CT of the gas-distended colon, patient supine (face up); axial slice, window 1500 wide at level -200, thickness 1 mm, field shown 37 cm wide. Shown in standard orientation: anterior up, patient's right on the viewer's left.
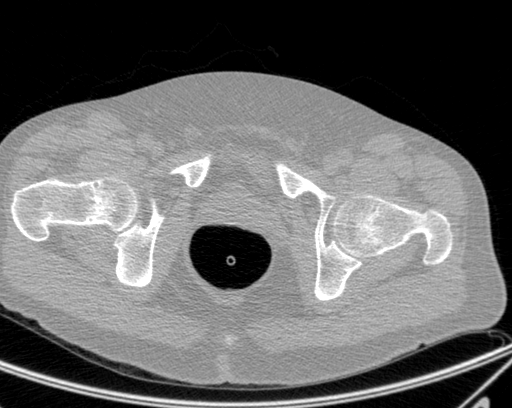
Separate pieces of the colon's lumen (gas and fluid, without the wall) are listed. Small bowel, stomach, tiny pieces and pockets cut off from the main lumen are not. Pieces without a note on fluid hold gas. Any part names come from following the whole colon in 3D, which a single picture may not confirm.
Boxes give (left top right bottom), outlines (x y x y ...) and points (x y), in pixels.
Level: about 17 cm below the iliac crests. One piece of colon lumen.
1. Rectum, near the midline: (190 227 270 288); 4.2 cm wide.